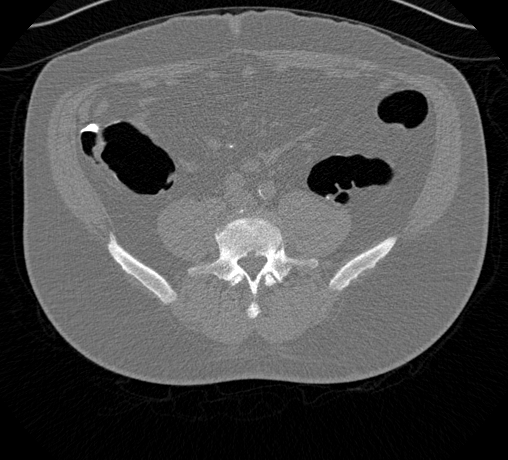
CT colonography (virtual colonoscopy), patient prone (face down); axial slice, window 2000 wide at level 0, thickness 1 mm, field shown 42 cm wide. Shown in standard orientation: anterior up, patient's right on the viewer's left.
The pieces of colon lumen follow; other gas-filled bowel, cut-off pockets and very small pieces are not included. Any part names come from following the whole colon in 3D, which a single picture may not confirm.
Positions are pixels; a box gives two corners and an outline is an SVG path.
Height: about 1 cm below the iliac crests. 5 separate pieces of colon lumen.
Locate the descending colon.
On the patient's left, x1=335 y1=193 x2=347 y2=202, 0.8 cm wide, gas-filled, no fluid.
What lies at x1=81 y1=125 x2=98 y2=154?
Cecum, 1.1 cm wide, fluid fills about 30%, contrast-tagged, about 2590 HU, up to 7 mm deep, fluid at x1=81 y1=125 x2=98 y2=133.
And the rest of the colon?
Cecum, on the patient's right, outline M122 122L146 136L171 160L174 170L168 173L164 183L167 185L172 182L168 188L161 187L156 193L136 192L102 158L101 154L108 142L103 135L105 129Z, 4.1 cm wide, gas-filled; some tagged residue lies along the wall.
Sigmoid-descending junction, on the patient's left, x1=307 y1=155 x2=391 y2=196, 2.2 cm wide, no fluid.
Sigmoid colon, on the patient's left, x1=378 y1=90 x2=427 y2=127, 2.8 cm wide, gas only.